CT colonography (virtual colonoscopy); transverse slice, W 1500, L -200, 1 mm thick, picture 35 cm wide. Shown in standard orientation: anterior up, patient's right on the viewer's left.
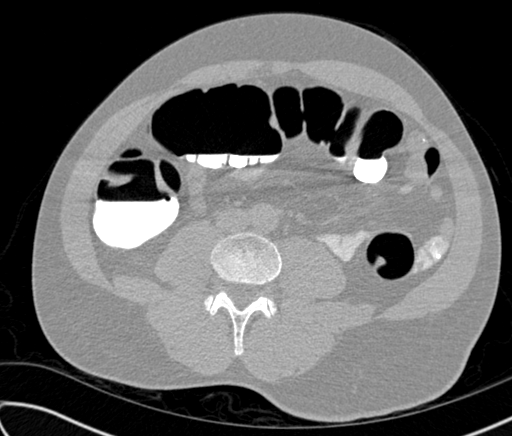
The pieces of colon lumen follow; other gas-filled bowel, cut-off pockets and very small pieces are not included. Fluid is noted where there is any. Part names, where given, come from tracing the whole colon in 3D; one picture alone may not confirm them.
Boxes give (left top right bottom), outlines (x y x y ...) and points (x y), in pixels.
Position: supine (lying on the back), as the fluid layers on the posterior side.
Level: about 1 cm above the top of the iliac crests. The open lumen of the colon shows in 6 places.
Ascending colon, on the patient's right, at (98 160 172 249): 4.2 cm wide, 65% of it is fluid, tagged bright, near 950 HU, up to 36 mm deep, fluid at (98 197 172 249). Transverse colon, near the midline, at (152 84 281 168): 5.2 cm wide, 10% of it is fluid, tagged bright, near 950 HU, up to 11 mm deep, fluid at (184 153 278 168). Ascending colon, on the patient's right, at outline (162 161 171 165 176 171 179 179 179 186 177 190 172 188 164 179 160 168): 1.0 cm wide. Transverse colon, on the patient's left, at outline (282 87 293 88 298 93 302 113 304 90 321 87 334 92 342 104 333 127 335 131 346 115 356 110 351 133 342 143 343 160 337 159 330 151 329 140 320 139 316 142 310 138 304 119 298 133 286 136 280 126 273 99 275 91): 2.6 cm wide, gas, with bright residue at its wall. Transverse colon, on the patient's left, at outline (380 111 395 115 401 123 402 130 399 140 380 152 383 158 382 177 377 181 367 182 356 176 356 158 360 154 359 149 365 126 371 117): 2.4 cm wide, 30% of it is fluid, tagged (1740 HU), up to 18 mm deep, fluid at (356 156 383 182). Descending colon, on the patient's left, at (367 233 413 278): 2.0 cm wide.